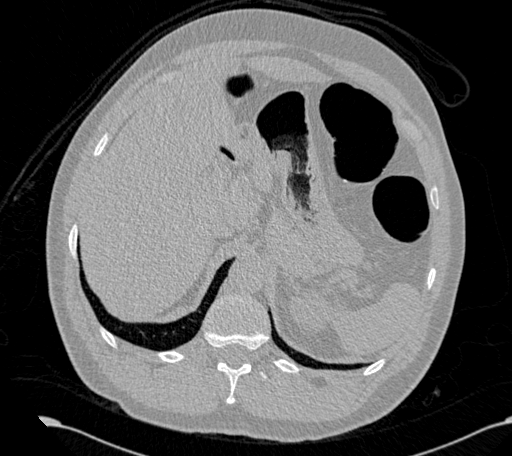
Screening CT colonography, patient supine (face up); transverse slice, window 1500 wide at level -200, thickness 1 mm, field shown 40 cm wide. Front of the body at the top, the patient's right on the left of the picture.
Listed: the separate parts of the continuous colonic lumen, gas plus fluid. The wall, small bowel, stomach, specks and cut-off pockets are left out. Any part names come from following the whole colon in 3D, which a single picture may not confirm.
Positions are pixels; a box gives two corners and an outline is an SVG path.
Level: about 13 cm above the iliac crests. 3 separate pieces of colon lumen.
1. Loop of colon, near the midline: x1=228 y1=76 x2=249 y2=95; 1.3 cm wide; filled with gas.
2. Loop of colon, on the patient's left: x1=320 y1=83 x2=397 y2=181; 4.6 cm wide; gas-filled, no fluid.
3. Loop of colon, on the patient's left: x1=373 y1=176 x2=428 y2=241; 4.1 cm wide; gas only.